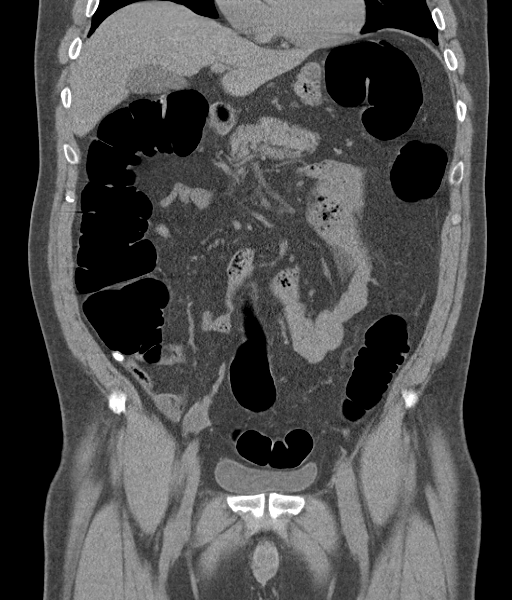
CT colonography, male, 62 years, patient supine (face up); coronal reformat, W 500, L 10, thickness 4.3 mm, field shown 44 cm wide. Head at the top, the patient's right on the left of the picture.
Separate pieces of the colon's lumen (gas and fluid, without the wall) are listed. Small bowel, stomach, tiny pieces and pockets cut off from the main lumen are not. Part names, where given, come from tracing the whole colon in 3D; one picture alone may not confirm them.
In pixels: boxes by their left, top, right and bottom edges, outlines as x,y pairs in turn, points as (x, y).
Colon lumen: 9 pieces.
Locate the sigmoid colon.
Near the midline, (l=231, t=342, r=273, b=409), 3.4 cm wide, gas-filled, no fluid; near the midline, outline (296,430,302,430,308,434,311,446,305,456,294,466,272,465,270,457,265,463,260,464,242,455,237,447,243,434,253,431,269,440,268,453,271,457,276,443,281,443,284,449,289,451,290,445,286,437), 2.3 cm wide, filled with gas; on the patient's left, (l=345, t=402, r=361, b=418), 1.0 cm wide, gas only; on the patient's left, outline (393,317,402,323,407,349,392,351,402,360,393,363,396,366,393,371,387,371,389,380,377,400,364,407,347,393,356,369,355,361,361,356,361,349,371,350,367,345,368,331,380,320), 2.9 cm wide, gas only.
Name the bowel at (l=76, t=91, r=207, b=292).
Ascending colon near the cecum, 4.0 cm wide, no fluid.
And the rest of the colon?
Cecum, on the patient's right, (l=84, t=280, r=167, b=353), 4.8 cm wide, no fluid.
Cecum, on the patient's right, (l=146, t=346, r=158, b=360), 0.9 cm wide, gas-filled, no fluid.
Descending colon running into the left colic (splenic) flexure, on the patient's left, (l=326, t=43, r=421, b=138), 4.0 cm wide, gas-filled, no fluid.
Descending colon, on the patient's left, (l=391, t=143, r=445, b=198), 3.9 cm wide, gas-filled, no fluid.